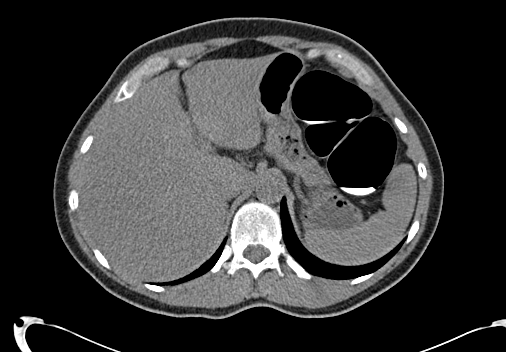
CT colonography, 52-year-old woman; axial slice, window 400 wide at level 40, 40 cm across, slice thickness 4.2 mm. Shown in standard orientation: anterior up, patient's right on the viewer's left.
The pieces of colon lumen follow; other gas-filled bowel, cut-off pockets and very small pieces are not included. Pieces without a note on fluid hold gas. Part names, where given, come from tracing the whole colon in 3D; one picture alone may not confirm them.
Positions are pixels; a box gives two corners and an outline is an SVG path.
The fluid lies against the posterior wall of the bowel, so the patient is supine.
The slice lies about 16 cm above the iliac crests. 3 separate pieces of colon lumen.
Transverse colon near the left colic (splenic) flexure, on the patient's left, at x1=293 y1=72 x2=370 y2=123: 3.6 cm wide. Left colic (splenic) flexure running into the transverse colon, on the patient's left, at outline M339 123L344 125L353 124L342 134L327 153L322 155L317 153L308 141V129L312 126Z: 2.0 cm wide. Descending colon near the left colic (splenic) flexure, on the patient's left, at x1=329 y1=118 x2=395 y2=195: 4.2 cm wide, fluid fills about 5%, contrast-tagged, about 820 HU, up to 8 mm deep, fluid at x1=342 y1=186 x2=374 y2=195.